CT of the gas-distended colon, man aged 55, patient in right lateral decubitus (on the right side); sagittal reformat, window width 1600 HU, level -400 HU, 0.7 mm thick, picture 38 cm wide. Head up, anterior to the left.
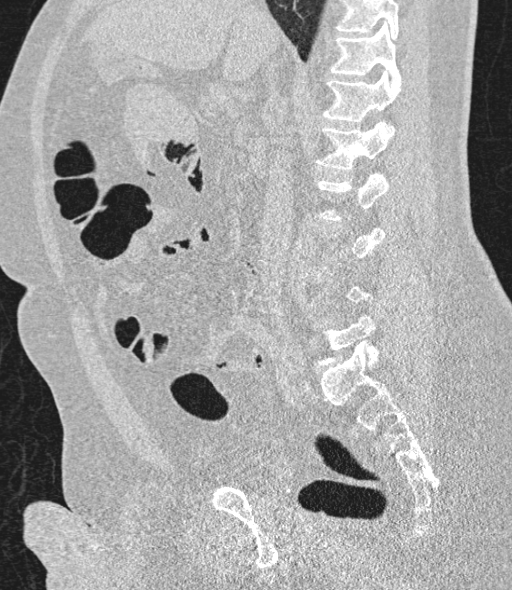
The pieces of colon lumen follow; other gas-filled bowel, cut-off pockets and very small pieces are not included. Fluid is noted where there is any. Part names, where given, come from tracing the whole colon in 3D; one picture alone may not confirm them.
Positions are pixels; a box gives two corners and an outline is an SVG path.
The plane lies 2 cm right of the midline. Colon lumen: 6 pieces.
| Part | Place | Width |
| --- | --- | --- |
| transverse colon near the hepatic flexure | x1=54 y1=141 x2=94 y2=176 | 2.1 cm |
| transverse colon near the hepatic flexure | x1=54 y1=178 x2=97 y2=219 | 2.6 cm |
| transverse colon | outline M123 183L133 184L148 195L150 201L145 207L151 211V218L131 234L126 248L120 254L109 259L101 258L84 246L80 236L96 212L107 207L102 204L107 192Z | 3.3 cm |
| sigmoid colon near the rectum | x1=170 y1=373 x2=227 y2=420 | 2.8 cm |
| rectum | x1=298 y1=480 x2=386 y2=519 | 2.5 cm |
| rectum | outline M318 436L324 438L328 436L333 440L339 441L342 447L349 452L350 456L355 459L359 466L374 474L373 476L377 479H357L338 473L326 465L324 457L319 453L315 443Z | 1.8 cm |